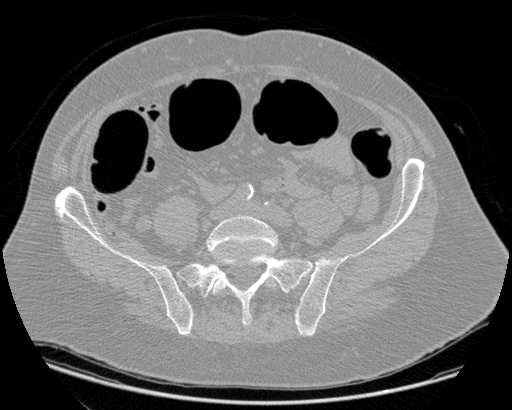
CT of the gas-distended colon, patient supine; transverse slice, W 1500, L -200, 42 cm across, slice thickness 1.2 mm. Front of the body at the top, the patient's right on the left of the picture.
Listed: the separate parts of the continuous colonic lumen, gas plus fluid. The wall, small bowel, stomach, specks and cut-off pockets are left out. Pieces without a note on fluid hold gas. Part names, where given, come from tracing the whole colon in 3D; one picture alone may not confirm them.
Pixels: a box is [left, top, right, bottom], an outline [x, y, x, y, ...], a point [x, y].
Height: about 5 cm below the iliac crests. The open lumen of the colon shows in 4 places.
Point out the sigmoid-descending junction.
On the patient's left, [351, 129, 390, 177], 2.5 cm wide.
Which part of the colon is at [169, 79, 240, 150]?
Transverse colon, 5.2 cm wide.
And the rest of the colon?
Cecum near the ascending colon, on the patient's right, [91, 110, 147, 192], 4.0 cm wide.
Transverse colon, on the patient's left, [253, 80, 337, 144], 4.9 cm wide.